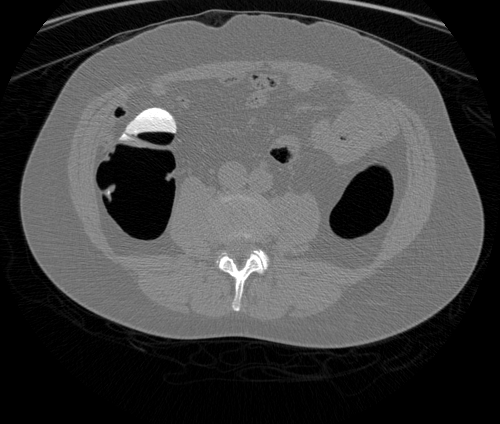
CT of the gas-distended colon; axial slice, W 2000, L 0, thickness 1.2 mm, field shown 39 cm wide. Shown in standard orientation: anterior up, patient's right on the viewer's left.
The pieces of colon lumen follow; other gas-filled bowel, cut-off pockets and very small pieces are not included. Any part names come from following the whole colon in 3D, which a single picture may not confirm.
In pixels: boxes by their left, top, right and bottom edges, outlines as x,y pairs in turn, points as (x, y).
The fluid lies against the anterior wall of the bowel, so the patient is prone.
Level: about 2 cm above the iliac crests. Colon lumen: 3 pieces.
Ascending colon near the cecum, on the patient's right, at (l=97, t=145, r=174, b=239): 4.7 cm wide, no fluid. Cecum, on the patient's right, at (l=136, t=107, r=175, b=144): 2.7 cm wide, about 75% fluid, tagged bright, near 880 HU, up to 23 mm deep, fluid at (l=136, t=107, r=175, b=135). Descending colon, on the patient's left, at (l=330, t=166, r=392, b=238): 3.8 cm wide, no fluid.